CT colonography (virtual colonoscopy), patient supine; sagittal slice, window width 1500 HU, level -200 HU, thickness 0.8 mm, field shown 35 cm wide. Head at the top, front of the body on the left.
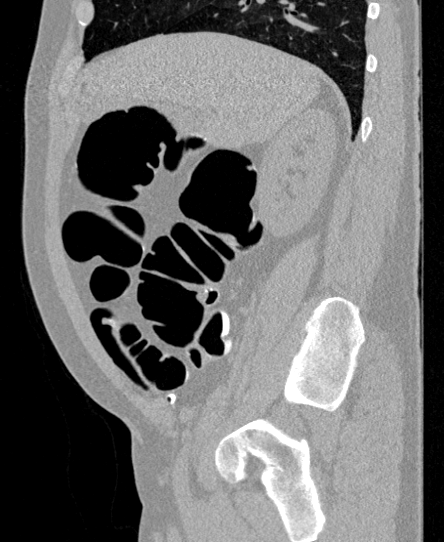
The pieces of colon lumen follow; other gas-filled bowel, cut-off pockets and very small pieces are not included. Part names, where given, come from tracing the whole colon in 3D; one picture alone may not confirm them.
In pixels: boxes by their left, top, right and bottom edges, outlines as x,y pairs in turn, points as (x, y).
The plane lies 7 cm right of the midline. Colon lumen: 8 pieces.
1. Transverse colon: (l=62, t=211, r=141, b=266); 3.5 cm wide; gas-filled, no fluid.
2. Transverse colon running into the hepatic flexure: outline (135,107,154,110,164,117,175,132,176,142,195,137,202,144,187,149,184,146,176,166,169,169,164,163,167,145,161,140,157,166,145,163,152,178,146,184,131,185,137,193,134,198,103,196,88,189,79,176,77,160,83,138,90,125,104,115,127,113); 5.3 cm wide; filled with gas.
3. Transverse colon: outline (113,206,126,207,136,211,143,222,142,234,140,235,134,232,123,221,119,219,114,214,111,208); 1.3 cm wide; gas only.
4. Cecum: (l=138, t=272, r=202, b=346); 3.3 cm wide; gas-filled, no fluid.
5. Cecum: outline (160,237,167,237,169,239,176,251,201,277,202,283,175,278,157,269,142,266,143,260,148,253,151,255,156,254,152,247); 2.1 cm wide; filled with gas.
6. Cecum near the ascending colon: outline (177,223,187,225,219,257,223,263,223,271,219,280,214,281,210,279,172,237,172,228); 1.7 cm wide; filled with gas.
7. Ascending colon near the cecum: outline (218,150,238,153,250,162,245,168,255,172,254,191,248,201,251,218,247,232,259,222,261,233,252,244,243,246,234,235,212,230,186,216,180,208,180,197,193,172,209,154); 4.9 cm wide; filled with gas.
8. Cecum-ascending junction: outline (199,231,219,239,233,252,233,256,229,259,227,258,215,248); 0.7 cm wide; no fluid.